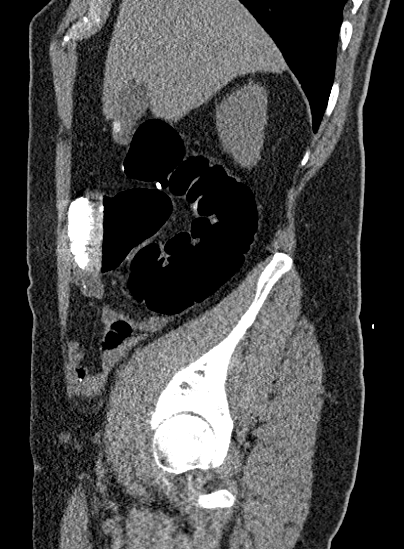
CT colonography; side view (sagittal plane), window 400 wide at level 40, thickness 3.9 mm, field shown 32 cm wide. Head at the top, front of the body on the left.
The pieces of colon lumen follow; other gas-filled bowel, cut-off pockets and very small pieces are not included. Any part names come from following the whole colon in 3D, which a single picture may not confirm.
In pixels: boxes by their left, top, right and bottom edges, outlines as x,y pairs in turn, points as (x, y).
Patient prone (lying on the front): fluid settles along the anterior wall.
The plane lies 10 cm right of the midline. The open lumen of the colon shows in 3 places.
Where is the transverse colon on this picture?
(l=125, t=120, r=182, b=179), 3.8 cm wide, filled with gas.
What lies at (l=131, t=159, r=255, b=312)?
Stretch from the hepatic flexure to the cecum-ascending junction, 3.9 cm wide, gas only.
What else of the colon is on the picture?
Cecum near the ascending colon, (l=67, t=189, r=170, b=269), 4.6 cm wide, 40% of it is fluid, contrast-tagged, about 700 HU, up to 31 mm deep, fluid at (l=67, t=197, r=106, b=268).